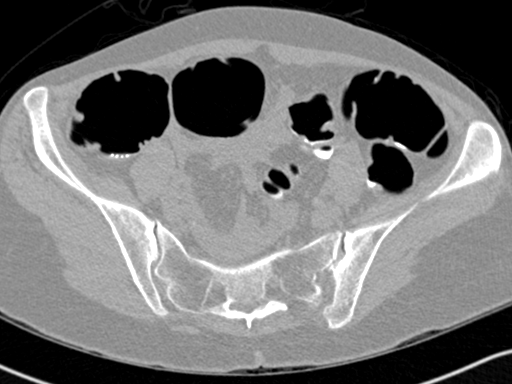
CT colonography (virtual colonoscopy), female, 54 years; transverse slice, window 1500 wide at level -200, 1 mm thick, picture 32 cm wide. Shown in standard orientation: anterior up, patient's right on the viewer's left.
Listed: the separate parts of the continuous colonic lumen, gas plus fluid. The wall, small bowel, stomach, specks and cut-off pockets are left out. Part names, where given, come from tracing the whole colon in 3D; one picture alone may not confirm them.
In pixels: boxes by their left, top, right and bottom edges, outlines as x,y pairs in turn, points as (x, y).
Patient supine (lying on the back): fluid settles along the back wall.
Level: about 6 cm below the iliac crests. Colon lumen: 7 pieces.
Colon, on the patient's right, at (l=72, t=70, r=168, b=152): 4.1 cm wide, filled with gas. Colon, near the midline, at (l=172, t=58, r=263, b=136): 4.4 cm wide, no fluid. Colon, near the midline, at (l=269, t=170, r=288, b=188): 0.8 cm wide, gas only. Colon, on the patient's left, at outline (317,95,325,97,325,102,331,113,331,117,324,121,318,129,321,133,327,131,332,133,332,136,327,139,327,142,321,148,323,150,328,147,329,150,332,150,326,158,318,157,314,153,313,147,304,140,307,136,293,128,294,122,289,109,295,104,307,103): 1.8 cm wide, fluid fills about 20%, tagged (640 HU), fluid at (l=304, t=137, r=332, b=158). Colon, on the patient's left, at (l=343, t=70, r=443, b=150): 3.5 cm wide, filled with gas. Colon, on the patient's left, at (l=368, t=144, r=412, b=191): 2.2 cm wide, gas-filled; some tagged residue lies along the wall. Colon, on the patient's left, at (l=428, t=132, r=446, b=156): 0.7 cm wide, gas only.
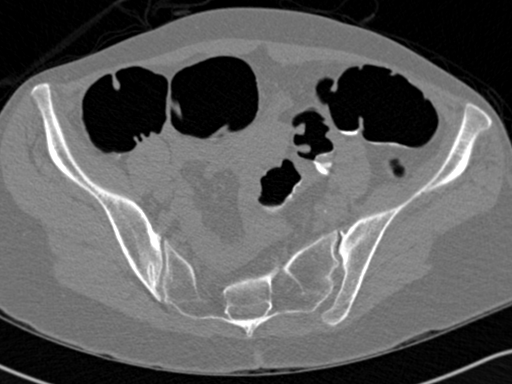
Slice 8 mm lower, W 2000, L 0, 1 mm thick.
The open lumen of the colon shows in 5 places.
Colon, on the patient's right, at (l=83, t=67, r=166, b=151): 3.4 cm wide, no fluid. Colon, on the patient's right, at (l=171, t=57, r=257, b=137): 4.1 cm wide, gas-filled, no fluid. Colon, near the midline, at outline (284,160,291,162,299,175,299,179,293,184,290,191,281,201,278,203,264,203,259,199,262,196,263,190,261,179,270,170,280,168): 1.8 cm wide, gas, with bright residue at its wall. Colon, on the patient's left, at outline (304,112,315,112,322,118,321,122,327,127,324,137,331,143,332,147,329,150,318,152,312,159,301,156,298,153,309,153,311,151,311,146,306,142,296,144,294,141,295,135,302,136,305,133,305,122,301,121,296,125,293,124,294,119): 1.2 cm wide, gas-filled; some tagged residue lies along the wall. Colon, on the patient's left, at (l=317, t=65, r=437, b=146): 3.8 cm wide, a little fluid, tagged (940 HU), up to 4 mm deep, fluid at (l=341, t=129, r=357, b=134).
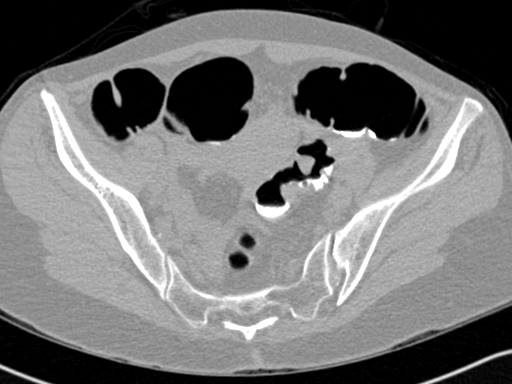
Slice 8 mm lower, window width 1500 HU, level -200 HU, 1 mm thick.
6 separate pieces of colon lumen.
Colon, on the patient's right, at (l=92, t=69, r=164, b=139): 2.6 cm wide, gas only. Colon, on the patient's right, at (l=167, t=57, r=252, b=140): 4.2 cm wide, no fluid. Colon, near the midline, at (l=230, t=255, r=246, b=266): 0.7 cm wide, gas-filled, no fluid. Colon, near the midline, at outline (295,162,303,178,291,178,286,181,281,181,278,186,279,194,283,203,286,204,285,210,275,216,271,213,262,214,256,206,256,204,259,203,257,195,258,190,265,183,271,181,277,173,292,168): 1.5 cm wide, about 25% fluid, contrast-tagged, about 1040 HU, up to 9 mm deep, fluid at (l=256, t=202, r=286, b=216). Colon, on the patient's left, at (l=295, t=63, r=424, b=138): 4.2 cm wide, fluid fills about 5%, tagged bright, near 870 HU, up to 7 mm deep, fluid at (l=335, t=126, r=374, b=136). Colon, on the patient's left, at outline (318,140,320,140,325,146,324,154,333,160,331,162,333,167,327,176,323,164,318,170,318,176,322,177,322,184,320,187,316,187,309,181,309,179,311,178,310,174,312,172,316,159,311,154,299,153,298,151,300,147,309,146): 0.9 cm wide, about 25% fluid, tagged (1050 HU), up to 7 mm deep, fluid at (l=324, t=163, r=333, b=176) and (l=309, t=176, r=322, b=187).